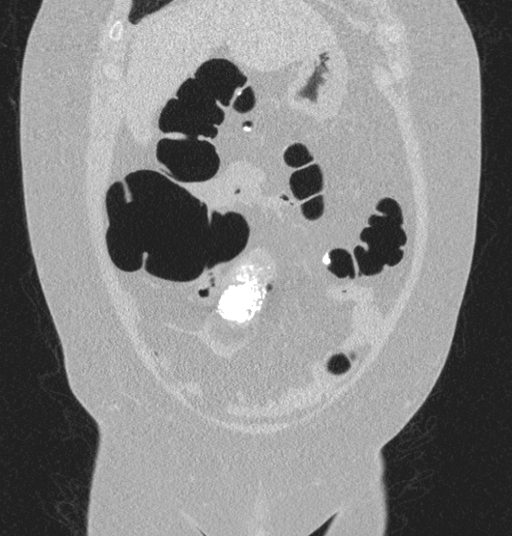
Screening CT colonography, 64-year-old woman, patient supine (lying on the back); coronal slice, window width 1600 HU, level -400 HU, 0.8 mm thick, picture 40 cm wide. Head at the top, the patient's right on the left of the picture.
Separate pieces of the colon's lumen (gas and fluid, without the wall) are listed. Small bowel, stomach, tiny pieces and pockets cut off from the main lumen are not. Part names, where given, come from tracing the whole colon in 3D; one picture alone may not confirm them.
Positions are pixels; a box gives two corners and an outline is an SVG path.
10 separate pieces of colon lumen.
1. Colonic loop, on the patient's right: x1=106 y1=170 x2=248 y2=280; 5.5 cm wide; no fluid.
2. Colonic loop, on the patient's right: outline M212 59L230 62L245 80L234 88L227 105L214 98V104L223 113L221 121L212 124L216 129L214 136H196L213 146L218 158L216 171L202 180L178 179L158 159V143L163 139L189 138L180 131L164 132L159 120L168 102L179 99L177 92L181 86L188 79H195L198 69Z; 3.3 cm wide; filled with gas.
3. Colonic loop, near the midline: outline M253 255H265L274 260L278 276L264 294V304L254 316L250 328L252 333L233 347L212 345L204 336L205 321L217 315L232 273L245 258Z; 3.1 cm wide; part gas, part fluid.
4. Colonic loop, near the midline: x1=235 y1=87 x2=253 y2=111; 1.2 cm wide; filled with gas.
5. Colonic loop, on the patient's left: x1=285 y1=144 x2=311 y2=166; 1.6 cm wide; gas-filled, no fluid.
6. Colonic loop, on the patient's left: x1=290 y1=165 x2=321 y2=198; 2.1 cm wide; gas-filled, no fluid.
7. Colonic loop, on the patient's left: x1=303 y1=197 x2=322 y2=218; 1.3 cm wide; no fluid.
8. Colonic loop, on the patient's left: x1=329 y1=249 x2=353 y2=277; 1.6 cm wide; no fluid.
9. Colonic loop, on the patient's left: x1=329 y1=356 x2=348 y2=372; 1.2 cm wide; gas-filled, no fluid.
10. Colonic loop, on the patient's left: outline M389 198L395 201L400 210L399 227L405 236L404 243L398 247L402 254L397 262L393 264L385 262L379 271L365 274L360 270L354 250L358 246L365 252L369 250V245L362 240L361 233L365 228L372 226L370 224L372 216L387 215L377 207L382 200Z; 2.7 cm wide; gas only.